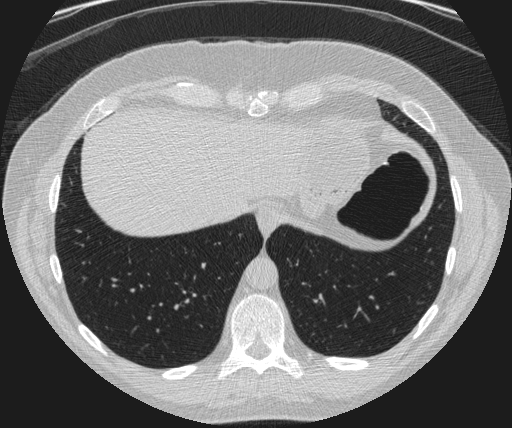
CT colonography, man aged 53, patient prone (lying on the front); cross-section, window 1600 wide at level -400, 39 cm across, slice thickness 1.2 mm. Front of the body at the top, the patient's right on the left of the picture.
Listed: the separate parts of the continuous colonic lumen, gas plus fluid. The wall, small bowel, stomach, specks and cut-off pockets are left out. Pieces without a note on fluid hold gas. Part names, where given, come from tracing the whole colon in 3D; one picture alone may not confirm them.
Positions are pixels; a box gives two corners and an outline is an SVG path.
Height: about 22 cm above the iliac crests. The open lumen of the colon shows in one place.
Colonic loop, on the patient's left, at outline M398 153L414 158L427 177V190L407 226L397 236L381 239L343 224L338 212L362 189L369 175L381 166L388 167L389 157Z: 4.5 cm wide.
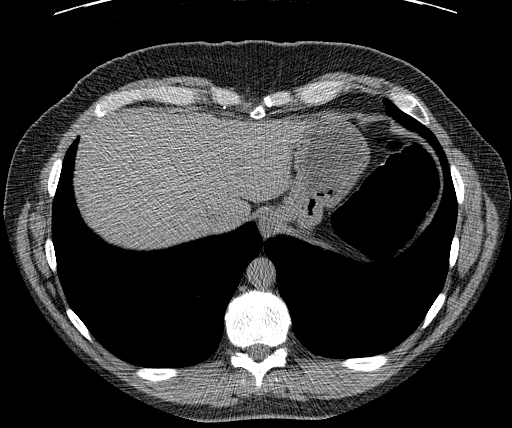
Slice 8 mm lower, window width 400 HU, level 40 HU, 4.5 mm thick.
Colon lumen: one piece.
Colonic loop, on the patient's left, at outline M412 147H418L431 161L437 178L434 197L406 240L381 256L372 255L340 234L333 226L332 215L390 157H411L410 151H403Z: 5.2 cm wide.
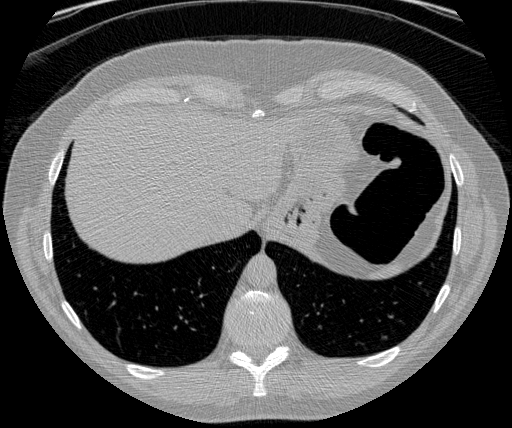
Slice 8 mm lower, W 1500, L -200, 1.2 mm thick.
The open lumen of the colon shows in one place.
Colonic loop, on the patient's left, at outline M375 123L424 139L437 153L443 172V188L438 198L424 213L413 235L386 263L371 262L344 244L334 234L330 221L341 205L357 216L355 202L363 191L383 171L398 169L402 163L399 156L387 161L380 158V153L371 154L364 149L363 138Z: 4.9 cm wide.